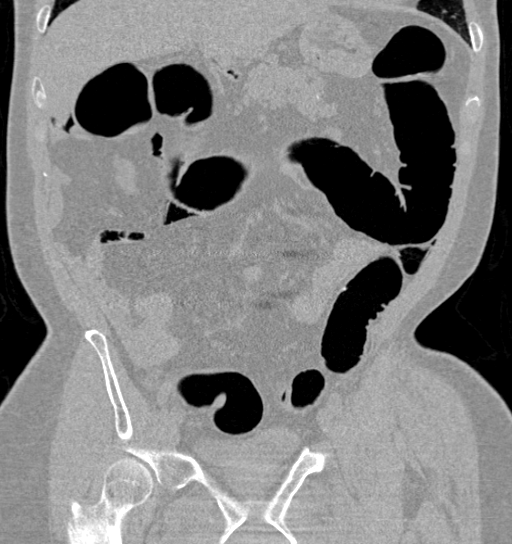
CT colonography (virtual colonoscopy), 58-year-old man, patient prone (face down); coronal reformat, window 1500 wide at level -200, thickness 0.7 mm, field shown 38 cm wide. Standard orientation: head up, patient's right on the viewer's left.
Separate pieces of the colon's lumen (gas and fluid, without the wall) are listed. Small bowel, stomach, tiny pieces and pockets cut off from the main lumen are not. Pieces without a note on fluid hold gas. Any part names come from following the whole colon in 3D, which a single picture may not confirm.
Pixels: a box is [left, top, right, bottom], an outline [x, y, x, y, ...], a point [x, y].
8 separate pieces of colon lumen.
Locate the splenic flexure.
On the patient's left, [373, 26, 444, 77], 3.4 cm wide.
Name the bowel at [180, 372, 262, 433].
Sigmoid colon, 2.8 cm wide.
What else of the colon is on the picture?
Right colic (hepatic) flexure, on the patient's right, [76, 63, 150, 136], 4.4 cm wide.
Transverse colon near the right colic (hepatic) flexure, on the patient's right, [153, 64, 211, 122], 3.4 cm wide.
Transverse colon, on the patient's right, [172, 157, 244, 210], 3.5 cm wide.
Transverse colon, on the patient's left, outline [416, 80, 436, 92, 453, 131, 449, 147, 454, 149, 455, 160, 451, 164, 454, 169, 448, 186, 450, 194, 443, 222, 433, 236, 421, 242, 389, 243, 344, 221, 327, 195, 314, 185, 302, 163, 291, 154, 293, 147, 312, 139, 326, 139, 336, 143, 334, 148, 350, 149, 371, 169, 370, 177, 379, 173, 388, 180, 405, 213, 402, 189, 409, 191, 412, 186, 400, 183, 399, 170, 407, 164, 400, 159, 384, 85], 4.2 cm wide.
Sigmoid colon, on the patient's left, [292, 370, 323, 406], 2.0 cm wide.
Descending colon near the sigmoid colon, on the patient's left, outline [384, 257, 390, 258, 400, 271, 399, 290, 386, 304, 379, 304, 383, 308, 374, 318, 367, 319, 357, 362, 344, 371, 335, 371, 327, 366, 322, 355, 323, 336, 334, 304, 362, 269], 3.0 cm wide.